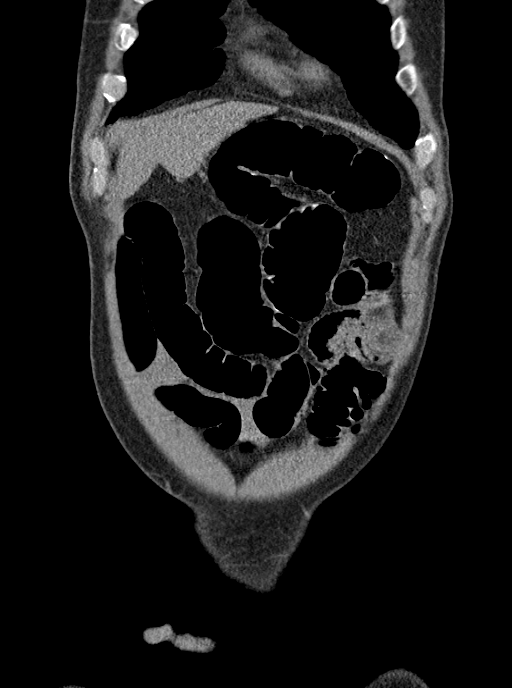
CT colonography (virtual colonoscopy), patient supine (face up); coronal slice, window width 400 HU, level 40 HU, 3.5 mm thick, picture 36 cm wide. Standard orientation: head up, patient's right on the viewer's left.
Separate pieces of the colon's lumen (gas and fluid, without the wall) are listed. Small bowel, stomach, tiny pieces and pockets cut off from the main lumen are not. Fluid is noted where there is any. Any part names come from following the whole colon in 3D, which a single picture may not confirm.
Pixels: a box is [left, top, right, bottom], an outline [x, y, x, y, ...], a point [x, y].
5 separate pieces of colon lumen.
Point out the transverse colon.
Near the midline, outline [219, 219, 234, 221, 254, 238, 258, 252, 258, 306, 269, 309, 270, 328, 296, 339, 291, 351, 275, 355, 256, 350, 236, 352, 217, 343, 217, 333, 206, 326, 204, 310, 198, 303, 204, 271, 199, 258, 200, 240, 205, 228], 4.1 cm wide; across the midline, outline [268, 123, 292, 125, 299, 131, 309, 128, 320, 133, 321, 139, 343, 137, 355, 150, 347, 163, 349, 168, 360, 154, 364, 159, 370, 157, 367, 151, 380, 154, 397, 176, 397, 184, 391, 185, 391, 198, 376, 206, 348, 209, 333, 197, 337, 193, 334, 186, 326, 191, 320, 185, 300, 183, 295, 180, 291, 166, 286, 174, 270, 173, 237, 162, 233, 167, 236, 170, 262, 178, 266, 187, 285, 200, 288, 207, 272, 223, 271, 214, 261, 222, 249, 216, 250, 210, 244, 214, 231, 208, 213, 181, 213, 161, 232, 137, 250, 126], 3.5 cm wide; on the patient's left, [264, 207, 344, 319], 4.6 cm wide; near the midline, [277, 314, 295, 331], 0.6 cm wide.
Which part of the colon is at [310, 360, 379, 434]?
Sigmoid colon, 1.7 cm wide.